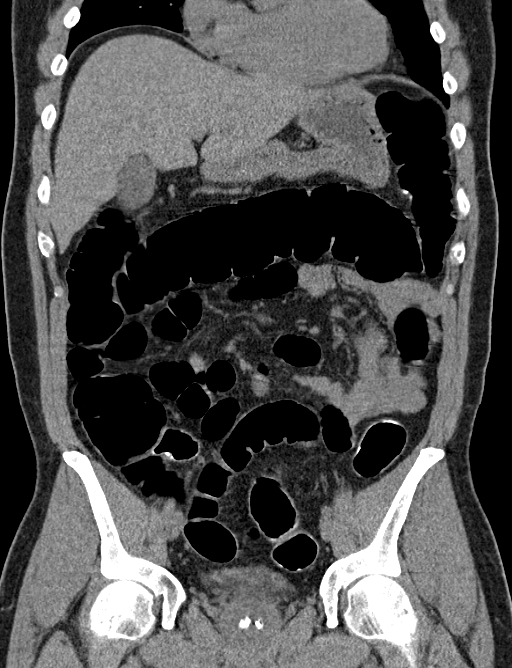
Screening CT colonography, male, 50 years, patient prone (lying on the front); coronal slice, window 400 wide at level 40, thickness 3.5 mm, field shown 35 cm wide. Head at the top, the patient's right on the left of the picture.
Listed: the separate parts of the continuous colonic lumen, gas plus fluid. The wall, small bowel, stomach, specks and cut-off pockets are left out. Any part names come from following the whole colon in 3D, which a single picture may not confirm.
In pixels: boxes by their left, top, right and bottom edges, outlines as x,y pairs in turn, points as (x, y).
14 separate pieces of colon lumen.
1. Transverse colon, on the patient's right: outline (107,214,115,216,133,236,131,246,123,248,108,281,106,298,119,309,121,320,101,341,73,341,68,330,73,305,68,271,77,271,71,265,72,259,76,254,85,254,80,249,85,237,92,230,108,227,101,221); 3.2 cm wide; gas only.
2. Cecum-ascending junction, on the patient's right: (l=75, t=375, r=164, b=462); 3.7 cm wide; filled with gas.
3. Transverse colon, on the patient's right: outline (123,277,127,281,128,285,133,289,140,302,140,306,137,308,128,309,125,306,121,297,119,286,121,278); 1.0 cm wide; filled with gas.
4. Cecum, on the patient's right: outline (151,457,156,458,157,460,158,473,161,476,167,475,167,478,164,483,162,481,162,478,159,478,152,488,148,490,146,489,146,486,150,477,149,474,135,479,131,477,127,471,132,465,147,461); 1.0 cm wide; gas only.
5. Transverse colon, across the midline: outline (333,185,343,185,346,197,352,191,368,194,399,213,411,228,421,269,404,269,381,280,367,277,358,269,359,253,351,261,334,255,337,236,333,233,327,247,311,259,295,255,292,246,289,254,275,253,255,271,236,273,230,265,224,278,194,280,189,275,184,285,168,288,160,297,150,301,140,297,128,265,140,250,150,262,148,241,161,229,196,214,238,208,241,203,274,192,304,191,310,203,315,190); 4.4 cm wide; gas only.
6. Sigmoid colon, on the patient's right: (l=185, t=522, r=234, b=560); 2.2 cm wide; filled with gas.
7. Sigmoid colon, on the patient's right: (l=191, t=499, r=215, b=515); 1.1 cm wide; gas only.
8. Sigmoid colon, on the patient's right: (l=200, t=468, r=225, b=495); 1.6 cm wide; filled with gas.
9. Sigmoid colon, near the midline: outline (280,402,295,403,313,417,316,427,311,437,289,441,288,436,283,434,280,440,273,442,263,437,260,440,262,446,257,451,248,444,242,446,242,451,249,454,242,467,235,469,230,466,223,450,237,426,250,413,265,405); 2.3 cm wide; filled with gas.
10. Sigmoid colon, near the midline: (l=252, t=485, r=293, b=535); 2.5 cm wide; filled with gas.
11. Sigmoid colon, on the patient's left: (l=274, t=535, r=315, b=569); 1.9 cm wide; gas-filled, no fluid.
12. Junction of the sigmoid and descending colon, on the patient's left: (l=355, t=424, r=404, b=474); 2.4 cm wide; no fluid.
13. Left colic (splenic) flexure running into the transverse colon, on the patient's left: outline (387,94,396,94,414,105,433,105,440,116,438,139,443,142,446,165,439,174,446,179,446,214,453,228,443,243,440,265,435,271,428,269,424,258,415,192,403,183,401,170,408,162,394,158,388,142,395,131,387,130,378,111,380,97); 3.2 cm wide; gas only.
14. Descending colon, on the patient's left: (l=397, t=313, r=425, b=357); 1.9 cm wide; gas-filled, no fluid.